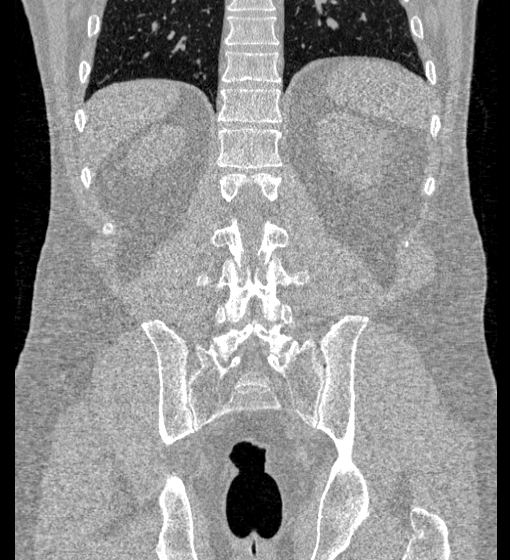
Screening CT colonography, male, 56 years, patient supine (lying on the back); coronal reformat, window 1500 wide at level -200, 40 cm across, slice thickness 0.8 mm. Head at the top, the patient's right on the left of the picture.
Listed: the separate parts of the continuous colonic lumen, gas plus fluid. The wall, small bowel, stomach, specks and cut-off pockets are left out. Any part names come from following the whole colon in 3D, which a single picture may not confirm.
In pixels: boxes by their left, top, right and bottom edges, outlines as x,y pairs in turn, points as (x, y).
The open lumen of the colon shows in one place.
Rectum, near the midline, at (l=227, t=442, r=281, b=538): 4.1 cm wide, no fluid.